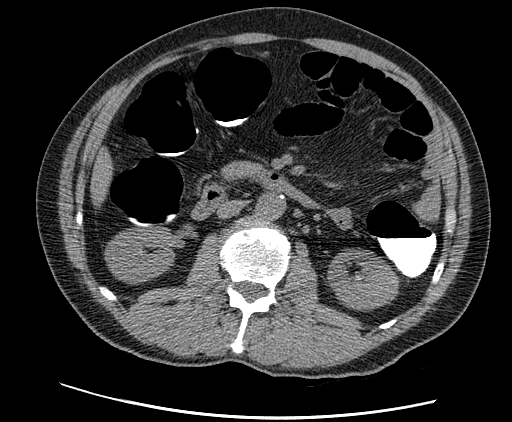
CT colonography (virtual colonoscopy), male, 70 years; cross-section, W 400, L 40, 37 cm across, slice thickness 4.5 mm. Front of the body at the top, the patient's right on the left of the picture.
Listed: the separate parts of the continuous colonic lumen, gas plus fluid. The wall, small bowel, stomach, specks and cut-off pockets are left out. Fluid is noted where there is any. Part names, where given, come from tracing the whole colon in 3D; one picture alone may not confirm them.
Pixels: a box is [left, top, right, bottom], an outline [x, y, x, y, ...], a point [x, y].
Patient supine (face up): fluid settles along the back wall.
The slice lies about 7 cm above the top of the iliac crests. The open lumen of the colon shows in 4 places.
1. Ascending colon, on the patient's right: outline [153, 158, 159, 158, 176, 169, 181, 180, 181, 189, 175, 201, 162, 206, 163, 217, 160, 221, 142, 224, 139, 209, 125, 208, 118, 204, 112, 197, 112, 189, 116, 183, 125, 201, 130, 185, 123, 174, 139, 165, 154, 171]; 2.9 cm wide.
2. Transverse colon, on the patient's right: outline [165, 74, 175, 76, 183, 92, 177, 96, 165, 96, 185, 113, 188, 111, 186, 105, 191, 118, 194, 138, 183, 150, 157, 150, 150, 143, 151, 138, 145, 134, 138, 116, 132, 130, 127, 124, 128, 113, 139, 102, 145, 92, 145, 85, 152, 82, 160, 86, 162, 83, 158, 78]; 3.1 cm wide; gas-filled; some tagged residue lies along the wall.
3. Transverse colon, near the midline: [197, 49, 269, 125]; 4.0 cm wide; fluid fills about 5%, tagged (950 HU), fluid at [217, 115, 245, 125].
4. Descending colon, on the patient's left: outline [386, 202, 392, 202, 404, 209, 415, 220, 416, 228, 428, 231, 431, 236, 428, 262, 416, 275, 404, 273, 384, 250, 378, 235, 372, 233, 369, 217, 378, 205]; 2.9 cm wide; 55% of it is fluid, tagged (1220 HU), up to 30 mm deep, fluid at [378, 234, 431, 275].